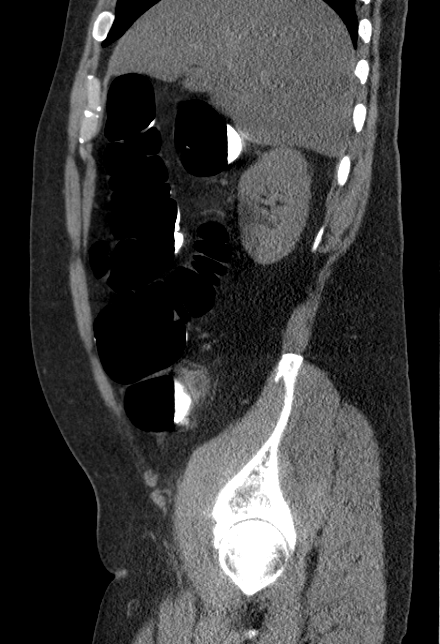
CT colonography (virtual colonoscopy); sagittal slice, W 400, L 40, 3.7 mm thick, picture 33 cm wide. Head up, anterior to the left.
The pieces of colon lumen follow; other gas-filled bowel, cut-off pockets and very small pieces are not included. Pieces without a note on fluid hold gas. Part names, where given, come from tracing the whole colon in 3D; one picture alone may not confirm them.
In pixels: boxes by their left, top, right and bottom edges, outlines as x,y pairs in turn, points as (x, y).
The fluid lies against the posterior wall of the bowel, so the patient is supine (lying on the back).
The plane lies 9 cm right of the midline. Colon lumen: 9 pieces.
1. Transverse colon: (l=92, t=248, r=106, b=273); 1.0 cm wide.
2. Ascending colon near the cecum: outline (182,269,210,285,208,308,191,313,174,289,186,314,183,317,171,301,168,303,168,323,183,328,179,354,162,367,130,382,120,382,103,362,96,337,97,319,106,309,114,318,118,316,114,305,122,307,116,301,120,295,136,296,139,291,159,284,172,287,173,275); 4.9 cm wide.
3. Transverse colon: outline (127,75,144,78,152,92,153,116,134,135,151,130,157,134,157,150,145,152,142,157,158,158,164,168,165,178,156,183,167,185,165,198,172,200,179,210,181,242,152,279,118,289,111,282,117,246,141,238,115,233,114,216,119,210,113,207,113,196,121,190,112,187,111,180,117,175,110,173,105,163,111,145,128,143,124,137,106,133,111,88,116,79); 3.8 cm wide; a little fluid, tagged bright, near 590 HU, up to 8 mm deep, fluid at (l=171, t=211, r=181, b=253).
4. Cecum: (l=127, t=378, r=189, b=429); 3.6 cm wide; fluid fills about 20%, tagged bright, near 470 HU, up to 13 mm deep, fluid at (l=172, t=381, r=189, b=422).
5. Right colic (hepatic) flexure: (l=176, t=102, r=240, b=175); 3.4 cm wide; 20% of it is fluid, contrast-tagged, about 1050 HU, up to 18 mm deep, fluid at (l=217, t=124, r=240, b=164).
6. Ascending colon: (l=196, t=266, r=214, b=281); 0.4 cm wide.
7. Ascending colon: (l=197, t=257, r=221, b=272); 0.5 cm wide.
8. Ascending colon: outline (202,241,224,245,228,250,228,254,224,258,218,258,211,254,203,252,199,250,198,247,199,243); 1.0 cm wide.
9. Ascending colon: (l=201, t=225, r=223, b=240); 1.0 cm wide.